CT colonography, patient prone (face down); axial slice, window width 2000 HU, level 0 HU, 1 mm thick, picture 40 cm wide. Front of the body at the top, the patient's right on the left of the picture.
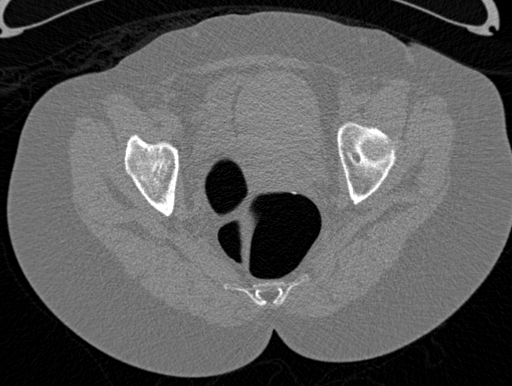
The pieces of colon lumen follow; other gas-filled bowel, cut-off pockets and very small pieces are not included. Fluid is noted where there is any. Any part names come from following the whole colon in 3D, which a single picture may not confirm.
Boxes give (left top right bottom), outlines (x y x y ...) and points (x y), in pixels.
Level: about 11 cm below the iliac crests. 3 separate pieces of colon lumen.
1. Rectosigmoid region: (206 161 246 213); 3.1 cm wide.
2. Rectum, near the midline: (218 222 240 262); 1.5 cm wide.
3. Rectum, near the midline: (250 193 320 278); 4.7 cm wide.